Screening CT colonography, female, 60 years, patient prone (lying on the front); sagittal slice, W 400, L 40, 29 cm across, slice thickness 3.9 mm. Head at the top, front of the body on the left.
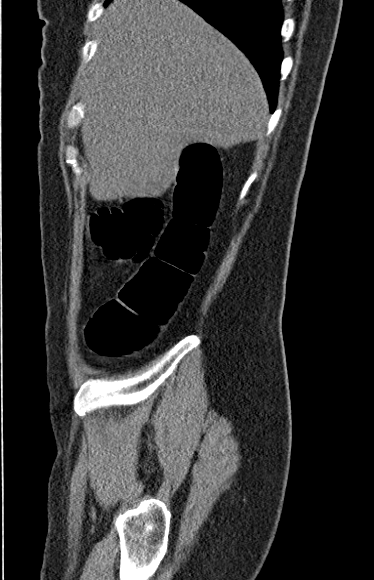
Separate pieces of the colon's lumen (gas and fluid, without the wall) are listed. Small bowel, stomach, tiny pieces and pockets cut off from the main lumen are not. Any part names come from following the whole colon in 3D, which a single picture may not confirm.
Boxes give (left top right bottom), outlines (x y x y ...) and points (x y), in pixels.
The plane lies 11 cm right of the midline. Colon lumen: 5 pieces.
| Part | Place | Width | Content |
| --- | --- | --- | --- |
| cecum near the ascending colon | outline (112 301 136 319 150 325 153 334 126 352 102 354 91 345 86 330 89 322 95 319 98 310) | 3.5 cm | gas only |
| transverse colon | (91 201 162 257) | 3.0 cm | gas-filled, no fluid |
| ascending colon near the cecum | outline (150 259 190 277 180 298 173 302 171 313 161 323 144 316 119 295) | 3.6 cm | gas only |
| ascending colon | (156 220 207 272) | 3.0 cm | no fluid |
| ascending colon near the right colic (hepatic) flexure | (174 146 221 224) | 3.4 cm | filled with gas |